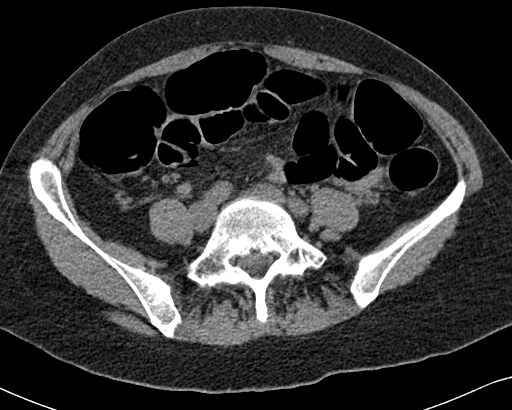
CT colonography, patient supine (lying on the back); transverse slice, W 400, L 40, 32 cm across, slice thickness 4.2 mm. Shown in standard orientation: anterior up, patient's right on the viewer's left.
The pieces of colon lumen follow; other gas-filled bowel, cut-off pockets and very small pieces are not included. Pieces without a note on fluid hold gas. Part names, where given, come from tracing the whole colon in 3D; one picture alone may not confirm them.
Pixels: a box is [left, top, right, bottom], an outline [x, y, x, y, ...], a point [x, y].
The slice lies about 3 cm below the iliac crests. The open lumen of the colon shows in 5 places.
Ascending colon, on the patient's right, at outline [120, 93, 130, 95, 147, 123, 148, 127, 143, 127, 153, 139, 153, 149, 145, 162, 140, 160, 143, 151, 138, 150, 122, 158, 123, 163, 128, 163, 128, 169, 109, 171, 83, 141, 81, 131, 96, 109]: 3.4 cm wide. Upper cecum or lowest ascending colon, on the patient's right, at outline [141, 89, 149, 91, 153, 94, 162, 108, 162, 116, 156, 123, 136, 94, 136, 91]: 0.9 cm wide. Transverse colon, on the patient's right, at [168, 51, 263, 112]: 3.1 cm wide. Transverse colon, on the patient's left, at [355, 81, 421, 152]: 2.9 cm wide. Junction of the sigmoid and descending colon, on the patient's left, at [391, 150, 436, 188]: 2.2 cm wide.